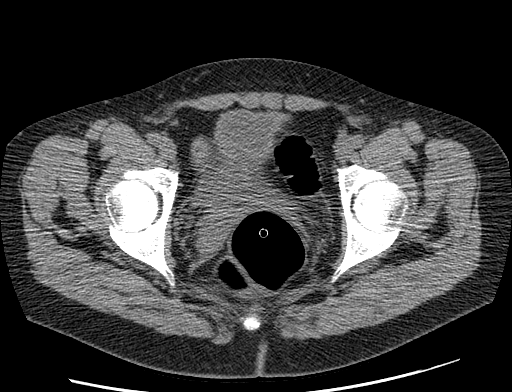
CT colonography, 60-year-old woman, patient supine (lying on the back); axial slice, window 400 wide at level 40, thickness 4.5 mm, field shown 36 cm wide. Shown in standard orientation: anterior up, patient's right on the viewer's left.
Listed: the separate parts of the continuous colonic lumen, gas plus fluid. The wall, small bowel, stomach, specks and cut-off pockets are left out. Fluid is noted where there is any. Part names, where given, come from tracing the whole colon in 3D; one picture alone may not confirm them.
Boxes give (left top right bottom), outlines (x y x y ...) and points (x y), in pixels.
Level: about 14 cm below the top of the iliac crests. The open lumen of the colon shows in 3 places.
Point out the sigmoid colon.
On the patient's left, outline (293 138 300 139 310 149 306 157 309 160 313 160 311 163 314 166 316 175 314 182 317 185 313 189 304 190 297 187 290 180 296 175 291 171 283 171 282 166 278 163 276 149), 2.1 cm wide.
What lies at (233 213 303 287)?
Rectum, 4.0 cm wide.
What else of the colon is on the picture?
Rectum, near the midline, (223 265 240 286), 0.7 cm wide.